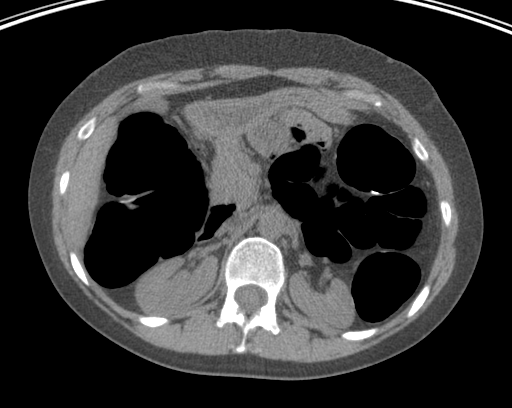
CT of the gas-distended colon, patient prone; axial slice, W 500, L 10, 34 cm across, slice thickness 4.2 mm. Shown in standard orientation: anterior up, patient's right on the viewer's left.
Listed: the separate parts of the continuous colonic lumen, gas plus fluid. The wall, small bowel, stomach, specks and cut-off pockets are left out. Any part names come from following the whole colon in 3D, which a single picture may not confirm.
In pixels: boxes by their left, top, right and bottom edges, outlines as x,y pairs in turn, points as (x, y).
Level: about 12 cm above the iliac crests. 3 separate pieces of colon lumen.
1. Stretch from the transverse colon to the ascending colon, on the patient's right: outline (141,114,158,118,154,128,168,126,184,142,184,149,199,171,204,207,196,227,185,219,181,222,193,238,184,250,168,256,159,253,132,279,109,286,99,282,86,263,86,249,99,216,117,204,121,212,128,213,149,207,148,202,136,200,165,187,121,194,108,189,118,181,115,176,106,179,105,172,121,127,129,118); 4.2 cm wide; filled with gas.
2. Transverse colon near the left colic (splenic) flexure, on the patient's left: (l=338, t=126, r=413, b=191); 3.9 cm wide; gas-filled, no fluid.
3. Descending colon, on the patient's left: (l=353, t=254, r=418, b=320); 3.5 cm wide; gas only.